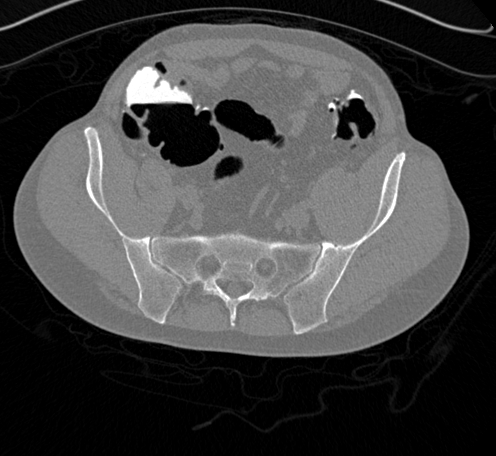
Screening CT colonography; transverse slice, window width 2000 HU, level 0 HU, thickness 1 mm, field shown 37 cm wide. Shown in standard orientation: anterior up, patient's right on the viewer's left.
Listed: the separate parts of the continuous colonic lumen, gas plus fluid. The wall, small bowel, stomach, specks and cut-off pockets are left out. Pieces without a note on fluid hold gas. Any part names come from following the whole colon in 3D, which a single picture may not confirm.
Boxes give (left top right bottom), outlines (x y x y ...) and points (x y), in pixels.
The fluid lies against the anterior wall of the bowel, so the patient is prone (face down).
Level: about 6 cm below the iliac crests. 3 separate pieces of colon lumen.
Ascending colon near the cecum, on the patient's right, at (123 113 138 137): 1.0 cm wide. Cecum, on the patient's right, at outline (145 66 152 67 172 86 186 92 195 116 202 111 210 113 208 124 215 128 218 146 204 160 181 166 162 156 163 140 155 146 150 143 151 131 144 125 150 110 146 107 138 116 129 104 130 80): 3.7 cm wide, fluid fills about 30%, contrast-tagged, about 1050 HU, up to 30 mm deep, fluid at (129 66 191 105). Sigmoid colon, on the patient's left, at outline (353 99 359 99 363 102 363 106 370 114 374 125 365 137 361 137 358 125 354 121 348 121 347 125 352 134 349 138 343 138 337 135 337 129 340 122 338 111 341 113 343 107 348 107 350 101): 1.5 cm wide, gas-filled; some tagged residue lies along the wall.
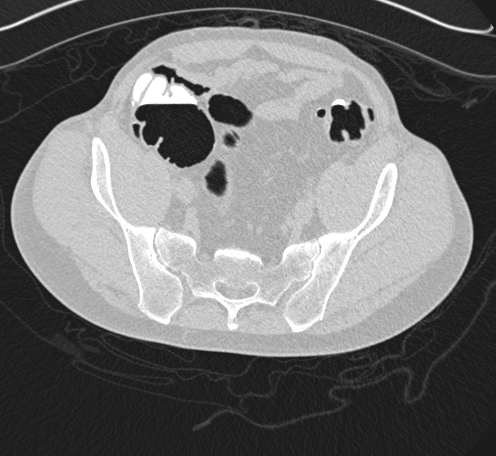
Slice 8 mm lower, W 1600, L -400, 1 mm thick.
The open lumen of the colon shows in 3 places.
Cecum, on the patient's right, at (136 73 213 166): 3.8 cm wide, 25% of it is fluid, contrast-tagged, about 1080 HU, up to 27 mm deep, fluid at (136 73 195 108). Sigmoid colon near the rectum, near the midline, at outline (217 163 222 165 224 172 223 178 225 181 223 189 220 190 220 193 212 190 209 187 209 183 206 178 212 172 213 168 217 166): 1.2 cm wide. Sigmoid colon, on the patient's left, at (330 101 363 140): 1.6 cm wide, gas-filled; some tagged residue lies along the wall.
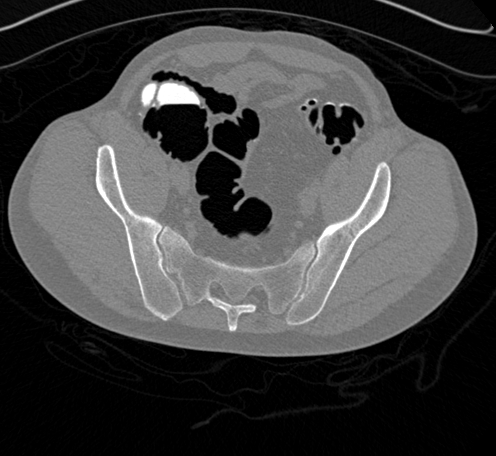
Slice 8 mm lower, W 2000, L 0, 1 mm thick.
The open lumen of the colon shows in 4 places.
Cecum, on the patient's right, at (143 82 207 161): 3.8 cm wide, about 30% fluid, contrast-tagged, about 1080 HU, up to 21 mm deep, fluid at (149 82 199 109). Sigmoid colon near the rectum, near the midline, at outline (210 152 225 157 240 170 239 176 232 179 237 185 230 191 233 195 240 189 243 193 232 206 234 212 250 198 256 198 270 209 270 218 258 233 241 230 229 236 220 232 204 216 201 202 210 196 197 191 196 174): 2.7 cm wide. Sigmoid colon, near the midline, at outline (245 109 255 113 258 121 258 131 256 136 249 138 245 142 244 155 240 159 214 144 213 130 216 125 223 124 225 120 239 126 237 118 243 118 242 113): 2.1 cm wide. Sigmoid colon, on the patient's left, at (323 105 363 143): 1.5 cm wide, gas-filled; some tagged residue lies along the wall.